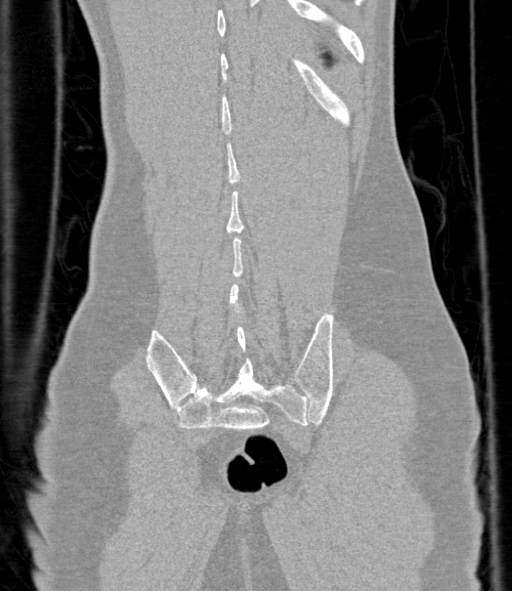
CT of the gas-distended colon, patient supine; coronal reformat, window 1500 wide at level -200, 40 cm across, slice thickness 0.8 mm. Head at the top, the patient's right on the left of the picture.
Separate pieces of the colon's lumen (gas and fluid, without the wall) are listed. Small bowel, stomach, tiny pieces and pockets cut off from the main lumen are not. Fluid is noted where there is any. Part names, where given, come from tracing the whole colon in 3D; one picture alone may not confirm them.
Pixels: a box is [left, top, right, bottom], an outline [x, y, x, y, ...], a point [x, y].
The open lumen of the colon shows in one place.
1. Rectum near the sigmoid colon, near the midline: [228, 436, 286, 491]; 2.4 cm wide.